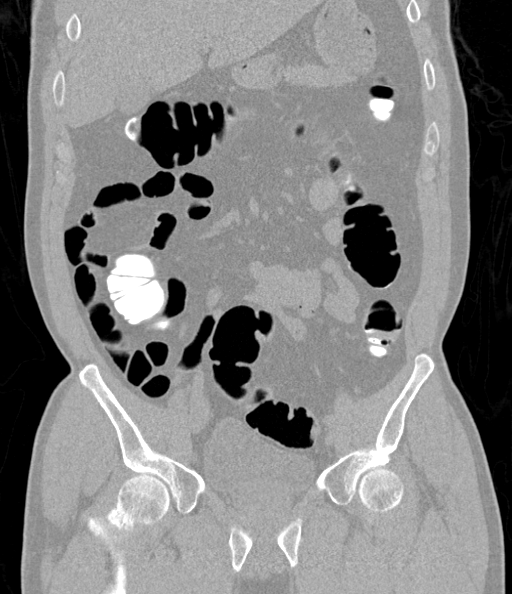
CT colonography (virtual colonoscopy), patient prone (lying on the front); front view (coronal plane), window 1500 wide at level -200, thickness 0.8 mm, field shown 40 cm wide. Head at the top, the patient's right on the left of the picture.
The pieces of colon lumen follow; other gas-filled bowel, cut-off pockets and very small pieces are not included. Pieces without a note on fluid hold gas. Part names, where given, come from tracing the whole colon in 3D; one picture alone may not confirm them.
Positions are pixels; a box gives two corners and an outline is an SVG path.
The open lumen of the colon shows in 9 places.
1. Cecum, on the patient's right: x1=108 y1=254 x2=163 y2=323; 3.4 cm wide; fluid-filled, almost no gas, tagged (900 HU).
2. Transverse colon, on the patient's right: x1=140 y1=101 x2=223 y2=168; 2.6 cm wide.
3. Sigmoid colon, near the midline: outline M237 306L251 308L257 320L260 319V311H263L269 314L271 322L266 333L257 328L253 332L258 344L253 361L234 363L236 367L247 368L249 377L239 386L243 393L233 396L216 380L213 366H219L221 362L211 358L209 352L214 346L213 338L221 317Z; 3.1 cm wide.
4. Sigmoid colon, on the patient's left: outline M266 401H271L274 406L278 402L286 405L288 421L295 416L294 410L302 408L305 411V416L311 418L308 434L310 446H286L279 440L262 433L257 426L253 427L248 423L247 415Z; 2.4 cm wide.
5. Transverse colon, on the patient's left: x1=344 y1=205 x2=399 y2=286; 3.4 cm wide.
6. Transverse colon, on the patient's left: x1=347 y1=193 x2=360 y2=204; 0.6 cm wide.
7. Sigmoid-descending junction, on the patient's left: outline M379 301H384L391 306L390 310L394 312V326L397 327L400 325L398 328L396 327L390 330H384L374 327L366 328V325L369 323V315L374 311L383 310L385 308L381 306H373L375 303Z; 1.5 cm wide; gas, with bright residue at its wall.
8. Left colic (splenic) flexure running into the transverse colon, on the patient's left: x1=370 y1=99 x2=393 y2=120; 1.4 cm wide; filled with fluid, tagged (1020 HU).
9. Left colic (splenic) flexure, on the patient's left: x1=371 y1=86 x2=392 y2=97; 0.9 cm wide.